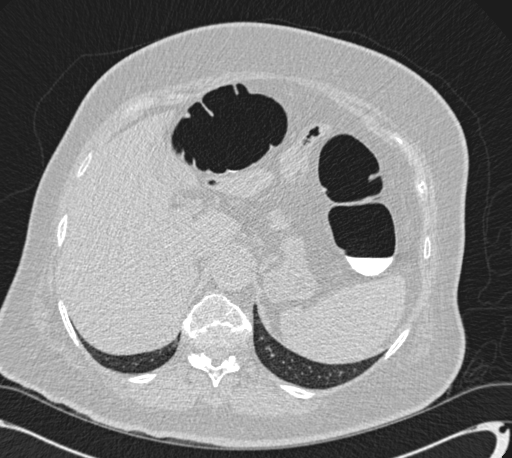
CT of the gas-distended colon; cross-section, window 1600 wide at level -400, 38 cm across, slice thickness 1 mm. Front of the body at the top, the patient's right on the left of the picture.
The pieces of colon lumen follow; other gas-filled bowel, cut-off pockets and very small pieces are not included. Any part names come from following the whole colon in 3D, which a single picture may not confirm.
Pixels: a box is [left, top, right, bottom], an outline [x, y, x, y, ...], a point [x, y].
Position: supine, as the fluid layers on the back side.
Height: about 14 cm above the iliac crests. 3 separate pieces of colon lumen.
Colon, across the midline, at [172, 84, 286, 172]: 4.7 cm wide, no fluid. Colon, on the patient's left, at [319, 135, 381, 201]: 3.8 cm wide, gas only. Colon, on the patient's left, at [329, 204, 394, 275]: 4.0 cm wide, about 20% fluid, tagged (970 HU), up to 16 mm deep, fluid at [346, 255, 392, 275].